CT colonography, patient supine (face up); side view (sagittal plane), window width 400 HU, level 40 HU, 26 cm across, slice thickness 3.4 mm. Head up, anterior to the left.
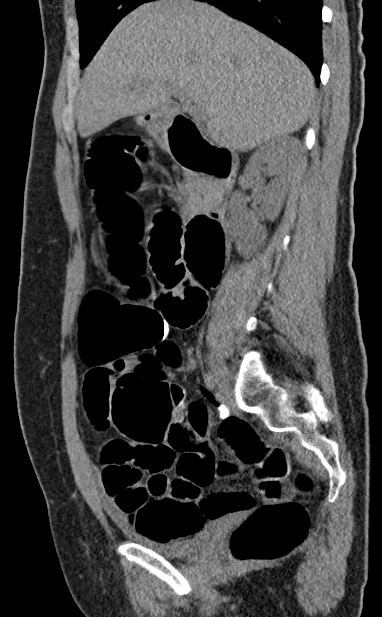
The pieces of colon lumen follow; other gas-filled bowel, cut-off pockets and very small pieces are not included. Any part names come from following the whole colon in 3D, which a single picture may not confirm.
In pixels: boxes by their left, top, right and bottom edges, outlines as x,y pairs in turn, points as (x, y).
The plane lies 4 cm right of the midline. 5 separate pieces of colon lumen.
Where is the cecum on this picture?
(l=113, t=357, r=170, b=442), 3.6 cm wide, no fluid.
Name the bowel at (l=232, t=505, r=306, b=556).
Rectum, 3.3 cm wide, gas-filled, no fluid.
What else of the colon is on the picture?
Transverse colon, (l=79, t=293, r=167, b=364), 3.6 cm wide, a little fluid, tagged bright, near 680 HU, up to 4 mm deep, fluid at (l=162, t=322, r=167, b=337).
Transverse colon running into the right colic (hepatic) flexure, outline (123,138,137,138,130,149,122,142,118,147,133,159,139,172,137,182,130,189,120,191,137,215,138,231,133,244,141,253,142,267,140,273,130,276,143,281,142,291,115,268,111,238,116,233,110,231,109,221,102,212,105,204,98,202,98,190,90,184,87,175,87,164,95,145,105,139), 3.0 cm wide, filled with gas.
Sigmoid colon, (l=137, t=500, r=200, b=540), 2.5 cm wide, gas-filled, no fluid.